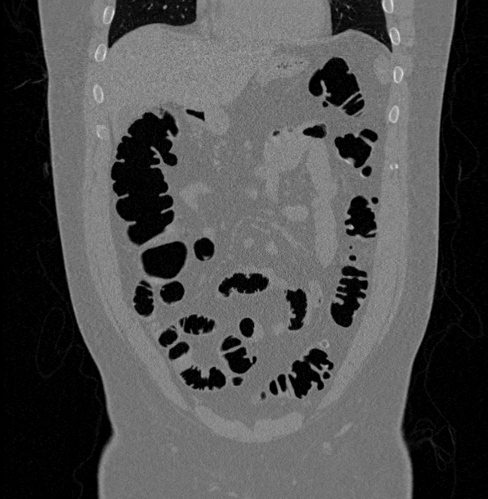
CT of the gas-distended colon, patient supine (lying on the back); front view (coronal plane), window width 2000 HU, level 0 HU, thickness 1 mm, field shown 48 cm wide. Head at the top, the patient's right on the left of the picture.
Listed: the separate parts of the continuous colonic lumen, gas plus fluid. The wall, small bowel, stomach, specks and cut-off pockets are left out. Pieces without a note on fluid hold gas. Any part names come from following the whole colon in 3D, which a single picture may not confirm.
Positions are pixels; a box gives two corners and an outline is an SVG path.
15 separate pieces of colon lumen.
Ascending colon near the cecum, on the patient's right, at outline M145 113L160 120L166 113L174 120L176 133L167 128L165 138L171 143L168 152L176 162L168 164L155 146L149 147L154 152L152 157L159 161L149 167L160 170L167 186L158 196L167 195L172 200L171 205L159 212L173 213L159 233L138 243L128 233L129 227L137 222L124 219L116 207L119 199L129 193L118 195L113 189L116 180L111 175L115 162L125 161L116 157L122 138L133 136L128 129Z: 3.4 cm wide. Cecum, on the patient's right, at x1=142 y1=242 x2=185 y2=278: 3.1 cm wide. Sigmoid colon, near the midline, at x1=222 y1=337 x2=240 y2=349: 0.9 cm wide. Sigmoid colon, near the midline, at outline M242 347L244 348L245 354L241 356L244 359L247 358L251 364L245 371L239 373L231 369L229 361L225 355L227 353L234 352Z: 1.6 cm wide. Sigmoid colon, near the midline, at x1=270 y1=381 x2=276 y2=393: 0.7 cm wide. Sigmoid colon, on the patient's left, at x1=278 y1=374 x2=285 y2=390: 0.7 cm wide. Sigmoid colon, on the patient's left, at outline M313 349L324 352L326 355L325 359L332 363V367L328 369L329 365L327 363L323 364L320 362L319 365L321 369H319L309 360L308 364L310 369L318 374L323 385L319 389L318 383L312 379L309 382L310 387L306 390L305 395L302 393L299 397L295 393L289 374L294 379L297 377L296 372L292 370L294 362L305 361V356H308Z: 1.6 cm wide. Splenic flexure, on the patient's left, at outline M333 58H340L344 61L347 66L345 73L354 76L358 88V90L353 92L339 105L326 99L332 95L330 92H327L325 81L322 78L319 80L321 87L319 94L315 95L309 89L312 77Z: 2.5 cm wide. Sigmoid-descending junction, on the patient's left, at outline M353 278L359 281H366V287H360L358 291L363 293L365 296L355 297L359 305L352 311L350 323L347 326H344L337 323L334 319L331 313V306L332 303H337L340 306L345 302L341 297L336 296V294L342 296L347 295L346 292L337 290L338 287H347L346 284L340 282L341 279Z: 1.8 cm wide. Descending colon, on the patient's left, at outline M347 134H352L354 138H360L365 144L370 147L368 156L361 165L356 167V160L351 156H342L340 154L339 148L335 143L336 138H344Z: 2.0 cm wide. Descending colon running into the splenic flexure, on the patient's left, at outline M358 94H360V97H357L353 103L355 104L362 100L363 104L358 110L350 115L346 112L347 109L343 107Z: 1.0 cm wide. Sigmoid-descending junction, on the patient's left, at outline M348 266L363 271L365 273V276L344 274L343 269L344 267Z: 0.8 cm wide. Descending colon, on the patient's left, at outline M355 197H362L367 203L365 207L373 213L372 220L375 224V228L370 229L365 234H374L373 236L365 237L360 233H355L352 235L347 233V229L352 230L355 228L350 223L345 224V221L351 218V215L348 213V211L351 206V202Z: 2.1 cm wide. Descending colon, on the patient's left, at x1=361 y1=129 x2=376 y2=141: 0.8 cm wide. Descending colon, on the patient's left, at x1=362 y1=166 x2=370 y2=175: 0.8 cm wide.